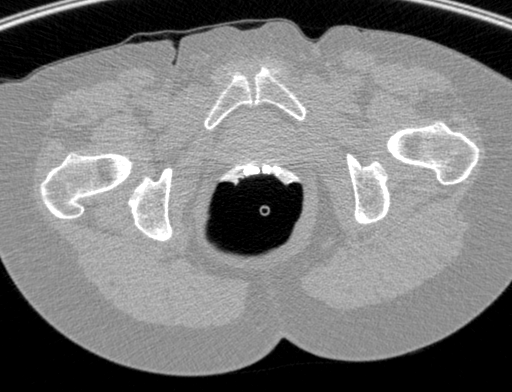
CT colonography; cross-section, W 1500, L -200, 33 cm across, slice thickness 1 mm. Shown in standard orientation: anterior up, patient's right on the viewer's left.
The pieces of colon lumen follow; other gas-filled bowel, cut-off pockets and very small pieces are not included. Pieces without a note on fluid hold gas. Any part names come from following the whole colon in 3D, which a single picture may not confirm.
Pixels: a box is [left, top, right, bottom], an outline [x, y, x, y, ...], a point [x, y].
Position: prone (face down), as the fluid layers on the front side.
Level: about 15 cm below the iliac crests. One piece of colon lumen.
1. Rectum, near the midline: [208, 165, 301, 253]; 5.3 cm wide; 15% of it is fluid, tagged bright, near 480 HU, up to 13 mm deep, fluid at [218, 165, 299, 184].